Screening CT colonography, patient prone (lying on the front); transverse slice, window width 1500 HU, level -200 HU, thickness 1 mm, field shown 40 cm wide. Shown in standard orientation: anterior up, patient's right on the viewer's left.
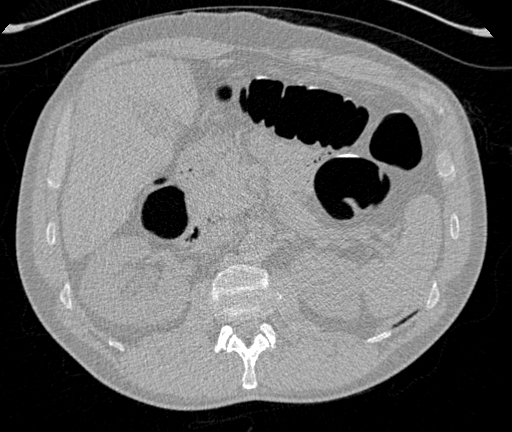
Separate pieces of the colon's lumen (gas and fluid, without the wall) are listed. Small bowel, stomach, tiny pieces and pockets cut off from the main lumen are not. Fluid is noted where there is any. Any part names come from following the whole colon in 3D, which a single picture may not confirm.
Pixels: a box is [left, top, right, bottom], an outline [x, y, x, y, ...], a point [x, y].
Height: about 10 cm above the iliac crests. Colon lumen: 5 pieces.
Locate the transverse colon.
Near the midline, [218, 87, 230, 99], 0.8 cm wide; on the patient's left, outline [259, 76, 280, 82, 281, 98, 289, 86, 338, 94, 356, 109, 364, 108, 367, 120, 352, 143, 338, 148, 329, 143, 322, 146, 317, 139, 306, 143, 296, 134, 291, 138, 281, 136, 273, 124, 266, 126, 264, 118, 254, 121, 241, 105, 241, 91, 245, 90, 246, 99, 252, 81], 3.9 cm wide, gas, with bright residue at its wall; on the patient's left, [370, 113, 421, 169], 3.6 cm wide.
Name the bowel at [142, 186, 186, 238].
Hepatic flexure, 3.2 cm wide.
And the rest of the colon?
Descending colon, on the patient's left, [315, 158, 388, 218], 3.1 cm wide, gas, with bright residue at its wall.